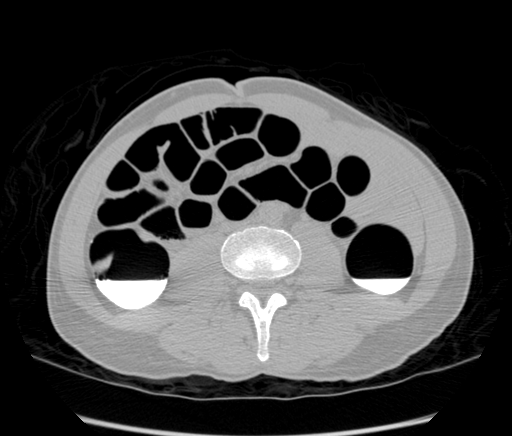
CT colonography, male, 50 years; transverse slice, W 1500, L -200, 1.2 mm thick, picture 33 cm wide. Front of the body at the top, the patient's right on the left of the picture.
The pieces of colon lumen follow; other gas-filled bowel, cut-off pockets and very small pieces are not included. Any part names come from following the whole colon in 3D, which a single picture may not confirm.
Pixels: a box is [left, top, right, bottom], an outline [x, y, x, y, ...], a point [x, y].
Position: supine (face up), as the fluid layers on the posterior side.
Level: about 3 cm above the top of the iliac crests. The open lumen of the colon shows in 2 places.
1. Ascending colon, on the patient's right: [90, 229, 168, 308]; 3.8 cm wide; fluid fills about 40%, tagged (1300 HU), up to 30 mm deep, fluid at [96, 263, 165, 308].
2. Descending colon, on the patient's left: [346, 225, 412, 294]; 4.2 cm wide; fluid fills about 20%, tagged bright, near 1170 HU, up to 12 mm deep, fluid at [353, 276, 408, 294].